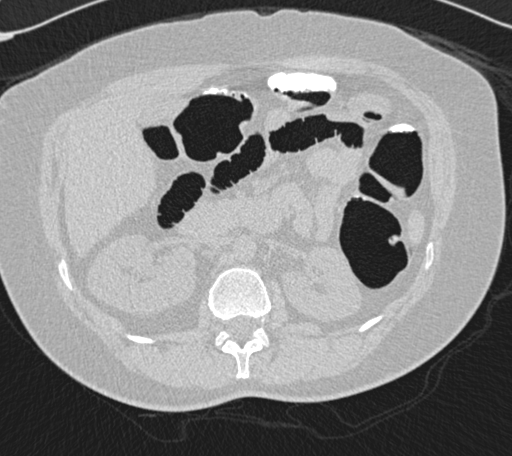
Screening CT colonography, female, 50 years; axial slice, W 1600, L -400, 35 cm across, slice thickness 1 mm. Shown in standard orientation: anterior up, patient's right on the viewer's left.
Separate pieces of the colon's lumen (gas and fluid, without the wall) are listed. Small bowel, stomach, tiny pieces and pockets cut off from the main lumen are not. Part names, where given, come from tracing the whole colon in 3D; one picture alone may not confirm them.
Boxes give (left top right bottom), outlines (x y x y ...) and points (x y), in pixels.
The fluid lies against the front wall of the bowel, so the patient is prone.
The slice lies about 11 cm above the iliac crests. 6 separate pieces of colon lumen.
1. Transverse colon near the hepatic flexure, on the patient's right: (143 126 177 158); 1.6 cm wide; filled with gas.
2. Transverse colon, near the midline: (174 88 252 160); 3.9 cm wide; 5% of it is fluid, contrast-tagged, about 430 HU, up to 6 mm deep, fluid at (204 88 227 96).
3. Transverse colon, on the patient's left: (282 73 331 104); 1.9 cm wide; 75% of it is fluid, contrast-tagged, about 820 HU, up to 14 mm deep, fluid at (282 73 331 93).
4. Descending colon running into the splenic flexure, on the patient's left: (340 198 406 287); 3.3 cm wide; gas only.
5. Splenic flexure, on the patient's left: outline (365 173 371 175 390 194 386 201 377 199 360 190 360 178); 1.2 cm wide; gas only.
6. Splenic flexure, on the patient's left: outline (400 124 412 127 420 141 421 177 409 195 404 186 393 183 373 169 369 163 381 139 391 127); 3.2 cm wide; fluid fills about 10%, tagged bright, near 810 HU, up to 7 mm deep, fluid at (389 124 414 133).
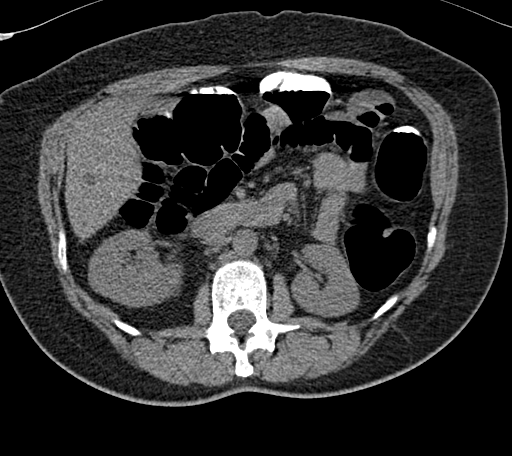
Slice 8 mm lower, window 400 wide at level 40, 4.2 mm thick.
Colon lumen: 9 pieces.
1. Hepatic flexure, on the patient's right: (123 201 151 225); 1.6 cm wide; gas-filled, no fluid.
2. Transverse colon near the hepatic flexure, on the patient's right: (135 88 239 164); 3.9 cm wide; 5% of it is fluid, contrast-tagged, about 560 HU, up to 6 mm deep, fluid at (192 88 232 96).
3. Hepatic flexure, on the patient's right: (141 184 158 200); 0.8 cm wide; gas only.
4. Hepatic flexure, on the patient's right: (146 167 159 181); 0.8 cm wide; gas-filled, no fluid.
5. Transverse colon, near the midline: (263 77 273 99); 0.5 cm wide; 75% of it is fluid, contrast-tagged, about 840 HU, up to 12 mm deep, fluid at (263 77 269 93).
6. Transverse colon, on the patient's left: (276 73 329 119); 2.9 cm wide; about 50% fluid, contrast-tagged, about 760 HU, up to 15 mm deep, fluid at (276 73 329 94).
7. Descending colon near the splenic flexure, on the patient's left: (346 224 413 288); 3.3 cm wide; gas only.
8. Descending colon running into the splenic flexure, on the patient's left: (359 209 381 220); 0.7 cm wide; gas-filled, no fluid.
9. Transverse colon near the splenic flexure, on the patient's left: (377 127 424 199); 3.1 cm wide; 5% of it is fluid, contrast-tagged, about 700 HU, up to 8 mm deep, fluid at (395 127 418 137).
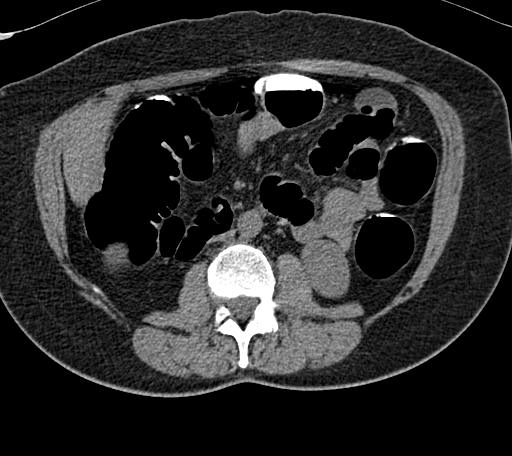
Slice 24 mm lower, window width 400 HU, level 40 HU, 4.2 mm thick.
Colon lumen: 4 pieces.
1. Transverse colon running into the hepatic flexure, on the patient's right: outline (187 99 203 117 207 138 193 140 185 132 182 138 186 149 181 155 165 139 159 141 159 146 176 163 177 174 169 173 167 179 177 184 177 200 172 208 164 204 168 214 155 212 158 221 147 220 148 228 156 234 152 238 154 249 137 261 138 245 125 234 97 243 89 234 86 216 91 202 103 190 108 155 121 125 145 102 163 101 175 109 180 100); 4.4 cm wide; gas, with bright residue at its wall.
2. Transverse colon, on the patient's left: (265 81 320 125); 2.7 cm wide; fluid fills about 25%, tagged bright, near 760 HU, up to 9 mm deep, fluid at (265 81 320 93).
3. Descending colon, on the patient's left: (356 218 412 276); 3.5 cm wide; gas, with bright residue at its wall.
4. Transverse colon near the splenic flexure, on the patient's left: (389 139 434 203); 3.0 cm wide; under 5% fluid, tagged bright, near 240 HU, up to 5 mm deep, fluid at (408 139 421 145).